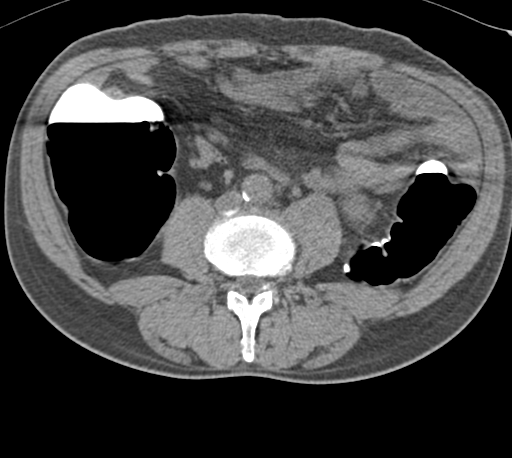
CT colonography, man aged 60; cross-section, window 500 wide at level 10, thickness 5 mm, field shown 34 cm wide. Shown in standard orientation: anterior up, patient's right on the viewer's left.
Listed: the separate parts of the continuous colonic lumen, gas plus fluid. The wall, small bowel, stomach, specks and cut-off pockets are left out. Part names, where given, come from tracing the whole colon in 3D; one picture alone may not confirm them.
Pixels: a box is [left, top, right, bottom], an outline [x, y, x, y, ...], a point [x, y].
Position: prone (lying on the front), as the fluid layers on the anterior side.
Height: about 2 cm above the iliac crests. Colon lumen: 2 pieces.
1. Cecum near the ascending colon, on the patient's right: [48, 84, 174, 258]; 6.7 cm wide; 20% of it is fluid, contrast-tagged, about 780 HU, up to 28 mm deep, fluid at [50, 84, 149, 125].
2. Descending colon, on the patient's left: outline [432, 160, 444, 165, 449, 185, 472, 189, 471, 207, 452, 223, 451, 233, 431, 259, 411, 274, 378, 283, 370, 282, 360, 273, 354, 276, 354, 261, 371, 244, 381, 241, 379, 255, 384, 259, 390, 256, 384, 240, 390, 243, 394, 225, 405, 222, 399, 214, 400, 204, 416, 183, 418, 168]; 3.5 cm wide; fluid fills about 5%, contrast-tagged, about 1000 HU, up to 11 mm deep, fluid at [417, 160, 446, 176] and [371, 241, 381, 247].